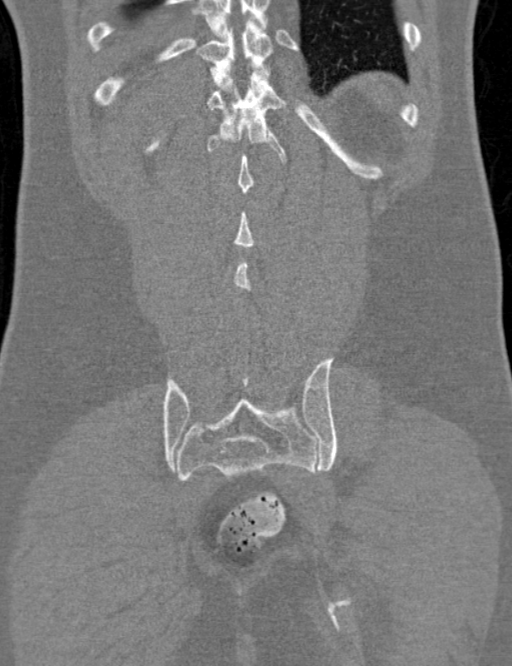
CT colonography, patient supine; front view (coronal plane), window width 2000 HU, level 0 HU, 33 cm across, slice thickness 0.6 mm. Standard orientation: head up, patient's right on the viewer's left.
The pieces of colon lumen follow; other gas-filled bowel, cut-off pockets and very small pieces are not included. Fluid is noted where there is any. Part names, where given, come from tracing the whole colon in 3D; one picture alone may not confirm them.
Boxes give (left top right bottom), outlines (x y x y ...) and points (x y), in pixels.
The open lumen of the colon shows in one place.
1. Rectum, near the midline: outline (261 492 270 492 277 497 284 510 283 525 274 535 255 537 259 551 254 557 247 561 231 561 221 549 221 523 240 502 253 500); 2.5 cm wide; both gas and fluid.